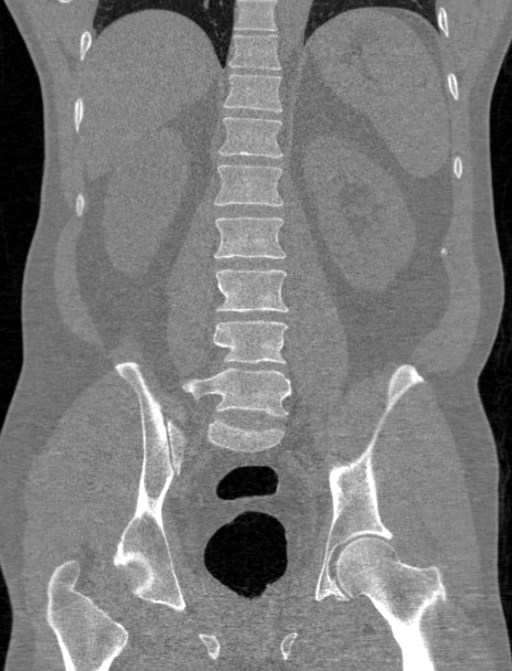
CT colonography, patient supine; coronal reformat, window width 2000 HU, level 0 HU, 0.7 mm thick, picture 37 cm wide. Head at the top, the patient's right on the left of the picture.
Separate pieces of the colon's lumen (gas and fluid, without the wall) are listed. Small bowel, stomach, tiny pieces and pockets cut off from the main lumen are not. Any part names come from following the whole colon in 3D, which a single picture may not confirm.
Pixels: a box is [left, top, right, bottom], an outline [x, y, x, y, ...], a point [x, y].
2 separate pieces of colon lumen.
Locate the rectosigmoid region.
Near the midline, [217, 467, 276, 499], 2.1 cm wide, filled with gas.
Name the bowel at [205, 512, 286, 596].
Rectum, 5.0 cm wide, gas only.